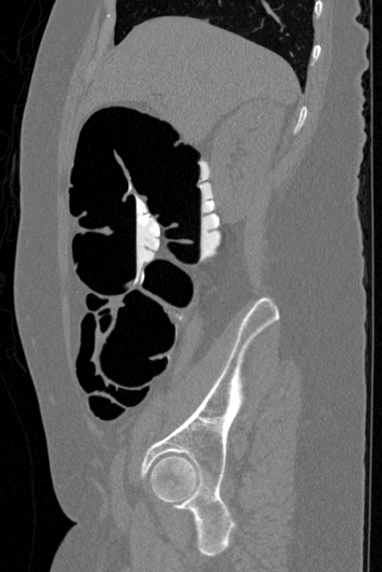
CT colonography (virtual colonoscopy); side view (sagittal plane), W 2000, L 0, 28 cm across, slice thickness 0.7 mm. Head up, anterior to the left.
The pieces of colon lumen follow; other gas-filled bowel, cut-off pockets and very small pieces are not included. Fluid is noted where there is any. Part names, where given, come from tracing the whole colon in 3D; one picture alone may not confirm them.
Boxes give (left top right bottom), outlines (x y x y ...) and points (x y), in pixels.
Patient supine (face up): fluid settles along the back wall.
The plane lies 7 cm right of the midline. 3 separate pieces of colon lumen.
Stretch from the transverse colon to the ascending colon at (69 107 220 294): 4.8 cm wide, fluid fills about 15%, tagged bright, near 720 HU, up to 19 mm deep, fluid at (196 156 220 260) and (133 195 159 277). Cecum at outline (134 290 162 308 177 334 168 349 147 358 151 361 166 358 163 370 141 385 125 386 104 373 100 355 115 328 119 308 126 305 123 299): 4.0 cm wide, almost all gas. Cecum near the ascending colon at (143 260 192 306): 2.6 cm wide, gas, with bright residue at its wall.